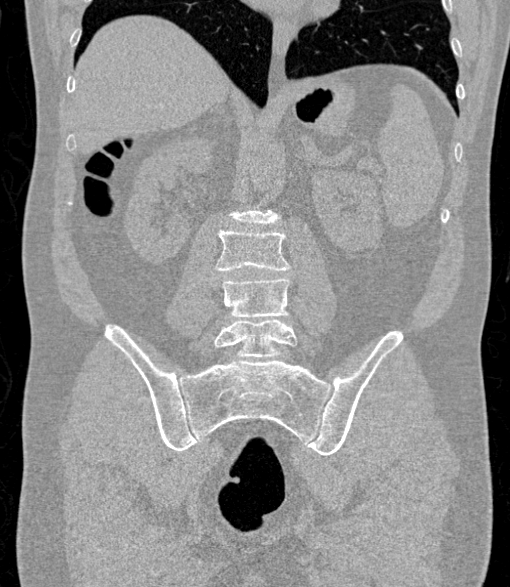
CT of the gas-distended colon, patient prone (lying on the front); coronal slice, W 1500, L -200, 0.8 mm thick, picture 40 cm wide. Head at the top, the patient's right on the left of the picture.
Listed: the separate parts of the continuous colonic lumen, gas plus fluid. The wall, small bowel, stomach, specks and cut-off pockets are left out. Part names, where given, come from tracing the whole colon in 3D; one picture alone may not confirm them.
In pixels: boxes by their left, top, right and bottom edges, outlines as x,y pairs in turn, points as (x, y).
Colon lumen: 4 pieces.
| Part | Side | Place | Width | Content |
| --- | --- | --- | --- | --- |
| ascending colon | on the patient's right | (l=84, t=176, r=111, b=215) | 1.8 cm | gas-filled, no fluid |
| ascending colon | on the patient's right | (l=86, t=153, r=113, b=176) | 1.6 cm | no fluid |
| ascending colon | on the patient's right | (l=104, t=141, r=122, b=157) | 1.0 cm | gas-filled, no fluid |
| rectum | near the midline | outline (254,438,262,439,276,457,283,475,284,493,275,509,260,516,259,526,242,531,223,514,219,495,229,483,240,482,240,477,232,476,230,471) | 3.5 cm | filled with gas |